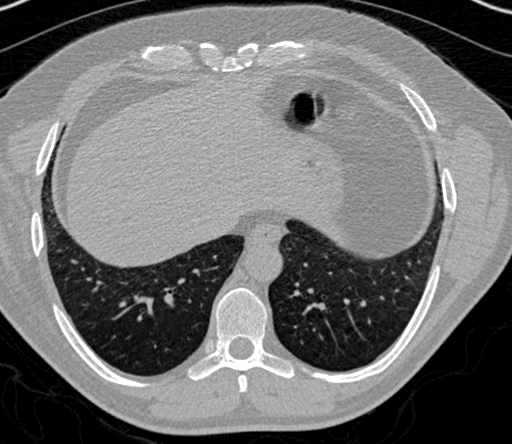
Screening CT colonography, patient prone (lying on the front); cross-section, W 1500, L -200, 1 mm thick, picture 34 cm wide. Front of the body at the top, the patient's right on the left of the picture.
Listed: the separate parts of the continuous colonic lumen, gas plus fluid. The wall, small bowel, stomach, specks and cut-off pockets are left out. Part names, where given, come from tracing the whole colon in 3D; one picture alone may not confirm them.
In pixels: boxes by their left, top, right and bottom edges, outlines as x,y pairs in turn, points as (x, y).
Height: about 26 cm above the top of the iliac crests. The open lumen of the colon shows in one place.
1. Transverse colon, on the patient's left: (l=293, t=94, r=313, b=123); 1.2 cm wide; no fluid.
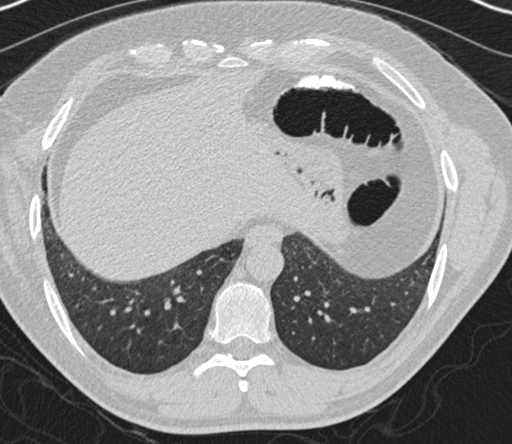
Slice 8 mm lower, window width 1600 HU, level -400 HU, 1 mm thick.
The open lumen of the colon shows in 2 places.
1. Transverse colon near the left colic (splenic) flexure, on the patient's left: outline (324,76,351,85,353,94,361,95,389,116,398,131,391,131,385,143,379,140,372,146,368,144,370,133,363,142,354,142,353,133,347,137,347,124,341,136,336,137,326,132,327,113,323,110,318,131,314,128,310,134,298,136,286,133,274,119,281,96,307,77); 3.0 cm wide; about 10% fluid, contrast-tagged, about 590 HU, up to 11 mm deep, fluid at (l=294, t=76, r=353, b=92).
2. Left colic (splenic) flexure, on the patient's left: outline (388,177,394,177,398,182,398,191,391,203,380,216,369,224,360,224,354,221,348,209,348,202,353,193,361,185,367,186,369,182,377,180,382,181,391,188); 2.3 cm wide; gas-filled, no fluid.
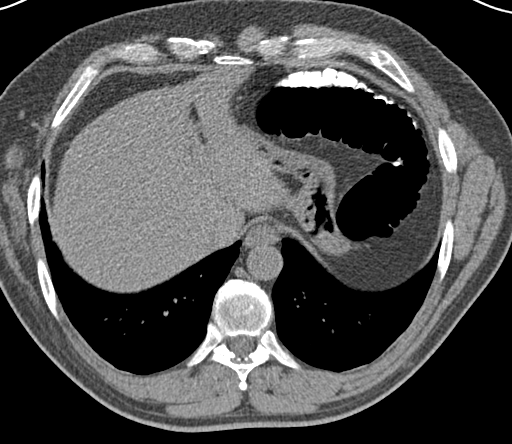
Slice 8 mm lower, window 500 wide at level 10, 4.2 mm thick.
One piece of colon lumen.
1. Left colic (splenic) flexure running into the transverse colon, on the patient's left: outline (327,69,353,77,371,89,373,100,383,96,404,111,422,141,426,163,417,196,396,223,386,223,391,230,385,234,350,236,337,217,362,180,375,178,386,164,395,171,407,167,405,156,383,155,389,139,378,151,368,151,364,142,350,145,342,134,325,136,321,125,315,133,309,128,290,136,278,118,278,132,261,124,264,101,275,90,283,92,278,84,295,73); 3.9 cm wide; 10% of it is fluid, tagged bright, near 610 HU, up to 17 mm deep, fluid at (l=277, t=69, r=371, b=94) and (l=377, t=96, r=392, b=105).